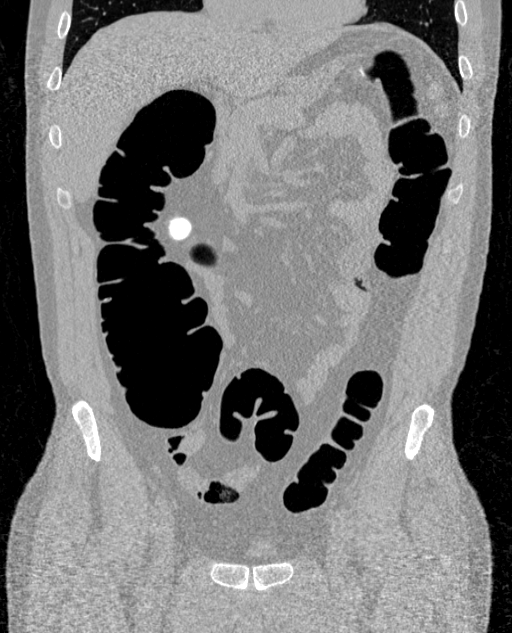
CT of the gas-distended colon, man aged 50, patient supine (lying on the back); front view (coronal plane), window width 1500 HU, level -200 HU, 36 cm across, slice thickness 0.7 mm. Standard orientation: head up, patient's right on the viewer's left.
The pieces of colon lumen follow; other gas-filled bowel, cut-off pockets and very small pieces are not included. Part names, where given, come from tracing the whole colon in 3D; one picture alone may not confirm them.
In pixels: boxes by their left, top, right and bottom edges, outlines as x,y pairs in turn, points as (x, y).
8 separate pieces of colon lumen.
Stretch from the right colic (hepatic) flexure to the cecum, on the patient's right, at outline (174,90,210,102,212,139,190,174,176,177,168,165,161,166,169,182,148,187,162,194,163,205,152,208,156,218,142,226,164,252,157,263,177,264,190,279,193,292,180,303,199,297,206,304,203,322,186,334,211,327,221,349,194,418,164,427,132,411,128,389,117,376,122,367,113,360,109,331,102,326,101,306,112,297,99,297,99,287,124,279,98,281,101,250,149,246,133,237,102,238,93,211,98,200,118,202,100,196,99,188,114,151,126,156,117,146,123,132,142,108): 5.9 cm wide, filled with gas. Transverse colon, on the patient's right, at (l=194, t=247, r=213, b=261): 0.8 cm wide, no fluid. Sigmoid colon, near the midline, at outline (250,369,260,369,276,378,297,414,296,428,282,431,292,437,289,448,276,460,266,459,256,448,257,422,271,419,278,413,271,409,257,415,263,401,261,396,255,398,249,417,236,410,231,413,240,422,235,438,221,432,225,389,235,377,240,379,242,373): 2.1 cm wide, filled with gas. Sigmoid colon, on the patient's left, at outline (324,444,345,455,339,468,330,467,335,475,332,481,325,482,323,479,321,482,326,488,325,498,317,506,298,511,288,509,284,503,285,491,292,483,299,483,300,470): 2.0 cm wide, no fluid. Sigmoid colon, on the patient's left, at outline (342,418,352,421,361,427,361,435,358,438,351,439,353,445,349,449,344,448,342,445,336,442,332,436,333,430,338,424,339,420): 1.5 cm wide, no fluid. Junction of the sigmoid and descending colon, on the patient's left, at (l=343, t=371, r=381, b=420): 2.3 cm wide, filled with gas. Descending colon running into the splenic flexure, on the patient's left, at outline (383,52,393,52,397,55,403,61,409,75,407,78,412,85,410,95,415,101,413,106,415,112,409,115,396,116,395,119,391,108,392,102,380,77,369,73,375,65,375,58): 2.0 cm wide, no fluid. Descending colon, on the patient's left, at outline (418,118,429,126,426,135,435,133,443,141,446,161,433,171,449,168,450,174,439,197,433,228,425,240,421,267,415,272,391,276,375,261,379,245,391,245,379,229,381,214,390,200,399,201,392,193,399,179,416,179,423,173,399,171,404,165,392,160,390,132): 3.4 cm wide, gas only.